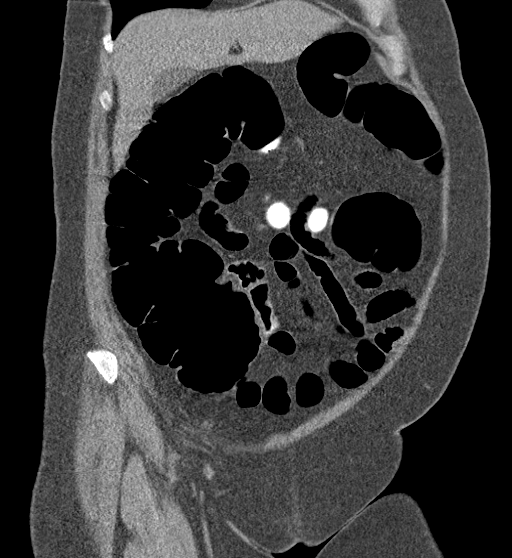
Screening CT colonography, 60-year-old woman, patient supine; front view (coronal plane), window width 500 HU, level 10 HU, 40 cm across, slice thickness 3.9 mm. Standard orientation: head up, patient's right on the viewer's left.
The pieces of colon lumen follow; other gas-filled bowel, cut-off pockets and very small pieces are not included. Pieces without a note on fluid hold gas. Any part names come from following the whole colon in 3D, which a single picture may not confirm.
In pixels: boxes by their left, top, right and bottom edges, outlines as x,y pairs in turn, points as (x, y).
6 separate pieces of colon lumen.
| Part | Side | Place | Width | Content |
| --- | --- | --- | --- | --- |
| stretch from the hepatic flexure to the cecum | on the patient's right | outline (238,68,268,86,282,121,279,132,253,147,242,138,248,119,239,118,235,137,222,125,228,152,215,163,201,159,212,168,203,185,184,183,199,192,198,202,184,216,168,207,165,216,175,219,177,229,167,236,156,233,147,245,159,253,165,242,174,242,182,254,185,242,203,244,222,263,213,283,224,289,230,284,229,291,244,295,252,311,259,341,245,370,227,388,204,391,181,380,183,363,170,365,179,347,163,363,145,348,139,328,159,322,147,319,154,302,136,325,119,308,114,272,131,260,112,260,108,230,127,226,108,222,107,204,121,171,151,183,127,164,140,162,131,147,158,123,155,114,202,79,224,80) | 6.1 cm | gas, with bright residue at its wall |
| transverse colon | on the patient's left | (l=270, t=206, r=286, b=224) | 1.4 cm | filled with fluid, tagged bright, near 1090 HU |
| transverse colon near the left colic (splenic) flexure | on the patient's left | outline (343,34,359,37,365,43,367,53,362,64,352,72,331,72,331,77,343,81,346,88,338,112,330,115,311,102,305,93,299,80,299,60,311,45,324,38) | 3.0 cm | gas |
| transverse colon | on the patient's left | (l=310, t=211, r=325, b=228) | 1.1 cm | filled with fluid, tagged bright, near 1130 HU |
| transverse colon | on the patient's left | (l=334, t=194, r=418, b=269) | 4.1 cm | gas |
| transverse colon | on the patient's left | outline (372,85,391,86,421,105,438,138,435,151,416,158,398,146,384,143,364,123,366,103,359,118,347,114,350,95) | 4.2 cm | gas |